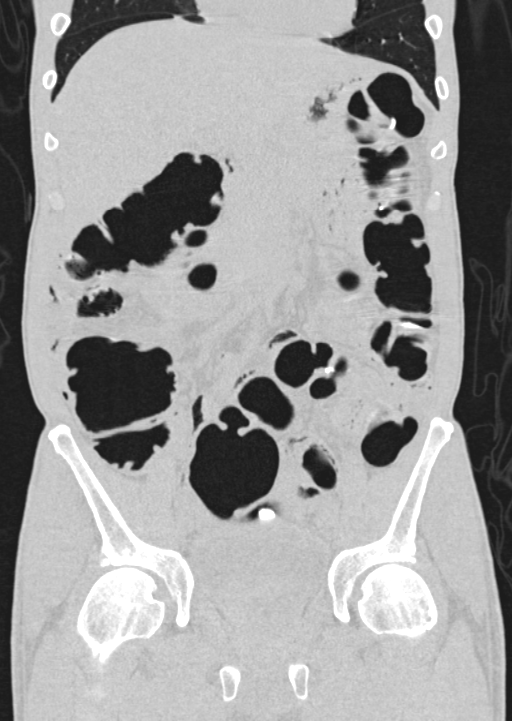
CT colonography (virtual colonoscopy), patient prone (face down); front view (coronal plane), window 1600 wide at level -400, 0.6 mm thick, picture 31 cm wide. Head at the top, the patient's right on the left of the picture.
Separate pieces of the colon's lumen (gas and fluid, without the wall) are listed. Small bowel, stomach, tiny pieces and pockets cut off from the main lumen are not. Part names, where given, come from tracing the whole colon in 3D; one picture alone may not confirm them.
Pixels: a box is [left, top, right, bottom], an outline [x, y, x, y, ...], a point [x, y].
The open lumen of the colon shows in 18 places.
Cecum, on the patient's right, at [67, 338, 174, 431]: 4.8 cm wide, no fluid. Right colic (hepatic) flexure running into the ascending colon, on the patient's right, at outline [179, 154, 191, 155, 196, 164, 206, 155, 218, 164, 221, 195, 216, 191, 208, 201, 218, 207, 216, 217, 206, 225, 188, 221, 182, 232, 175, 228, 169, 235, 173, 247, 153, 264, 130, 258, 126, 270, 96, 268, 90, 275, 80, 277, 76, 272, 88, 262, 74, 251, 73, 245, 82, 229, 95, 226, 112, 244, 114, 239, 103, 216, 108, 210, 122, 210, 122, 203, 134, 193, 143, 196, 144, 186]: 3.5 cm wide, no fluid. Cecum, on the patient's right, at outline [159, 425, 167, 430, 167, 437, 162, 445, 152, 445, 152, 453, 138, 468, 132, 468, 135, 463, 132, 459, 127, 459, 122, 466, 119, 466, 118, 462, 109, 462, 95, 449, 100, 444, 98, 439, 112, 437, 116, 434, 144, 432]: 1.8 cm wide, gas-filled, no fluid. Right colic (hepatic) flexure, on the patient's right, at [187, 231, 205, 245]: 0.8 cm wide, gas only. Transverse colon near the right colic (hepatic) flexure, on the patient's right, at [189, 265, 215, 288]: 1.3 cm wide, no fluid. Sigmoid colon, near the midline, at [190, 407, 278, 518]: 4.5 cm wide, no fluid. Sigmoid colon, near the midline, at [239, 378, 291, 427]: 2.1 cm wide, filled with gas. Sigmoid colon, on the patient's left, at outline [300, 340, 309, 344, 313, 355, 317, 352, 318, 343, 327, 344, 331, 349, 331, 355, 326, 364, 315, 367, 302, 384, 293, 386, 281, 380, 278, 376, 275, 371, 276, 361, 282, 349]: 2.2 cm wide, gas-filled, no fluid. Sigmoid colon, on the patient's left, at [310, 378, 334, 398]: 1.1 cm wide, gas-filled, no fluid. Transverse colon, on the patient's left, at [339, 272, 357, 288]: 0.8 cm wide, no fluid. Splenic flexure, on the patient's left, at [348, 91, 368, 119]: 1.1 cm wide, no fluid. Descending colon near the splenic flexure, on the patient's left, at outline [398, 147, 402, 147, 404, 150, 406, 155, 405, 161, 401, 162, 399, 165, 388, 168, 381, 180, 382, 182, 370, 183, 366, 175, 367, 169, 361, 165, 361, 163, 366, 163, 368, 159, 360, 154, 360, 150, 370, 149, 374, 150, 376, 153, 383, 153, 382, 154, 384, 156, 388, 156, 391, 155]: 1.3 cm wide, filled with gas. Sigmoid-descending junction, on the patient's left, at outline [407, 417, 416, 422, 415, 432, 410, 440, 398, 450, 392, 461, 380, 466, 367, 461, 362, 451, 362, 443, 366, 435, 385, 422, 392, 421, 394, 424, 402, 426]: 2.1 cm wide, gas-filled, no fluid. Transverse colon, on the patient's left, at [364, 214, 430, 312]: 2.7 cm wide, gas only. Splenic flexure, on the patient's left, at outline [385, 73, 397, 74, 407, 82, 411, 102, 423, 116, 421, 128, 416, 135, 406, 136, 398, 131, 395, 117, 385, 114, 368, 92, 371, 83]: 2.3 cm wide, no fluid. Transverse colon, on the patient's left, at [371, 322, 390, 351]: 0.8 cm wide, filled with gas. Transverse colon, on the patient's left, at outline [400, 336, 404, 338, 408, 336, 409, 338, 415, 339, 409, 342, 411, 345, 425, 352, 425, 371, 421, 376, 413, 378, 412, 380, 400, 376, 400, 368, 398, 365, 388, 365, 385, 361, 384, 353, 385, 355, 389, 354, 396, 339]: 1.7 cm wide, no fluid. Transverse colon, on the patient's left, at [403, 318, 430, 330]: 0.6 cm wide, about 35% fluid, tagged (460 HU), fluid at [409, 323, 418, 330].